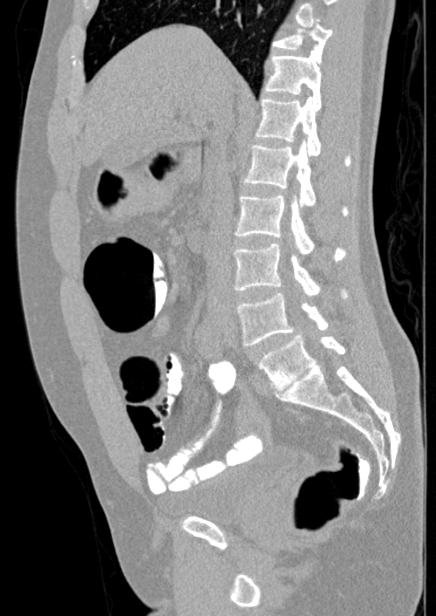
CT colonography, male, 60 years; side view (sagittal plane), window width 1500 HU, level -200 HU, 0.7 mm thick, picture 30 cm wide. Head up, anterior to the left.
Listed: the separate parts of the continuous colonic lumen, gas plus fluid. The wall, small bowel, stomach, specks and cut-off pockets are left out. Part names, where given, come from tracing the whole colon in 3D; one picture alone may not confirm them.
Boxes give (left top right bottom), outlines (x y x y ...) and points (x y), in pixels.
Patient supine: fluid settles along the posterior wall.
The plane lies 2 cm right of the midline. 4 separate pieces of colon lumen.
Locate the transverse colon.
(84 238 166 332), 5.2 cm wide, about 10% fluid, tagged bright, near 1020 HU, up to 10 mm deep, fluid at (152 253 166 315).
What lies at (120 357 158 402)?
Upper cecum or lowest ascending colon, 2.5 cm wide, no fluid.
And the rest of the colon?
Right colic (hepatic) flexure, (150 155 169 178), 0.8 cm wide, filled with gas.
Rectum, outline (343 451 361 457 368 465 362 497 338 497 337 514 332 518 315 528 297 527 295 505 304 481 320 472 340 471 344 466 341 462), 2.7 cm wide, about 10% fluid, contrast-tagged, about 980 HU, up to 9 mm deep, fluid at (356 457 368 498).